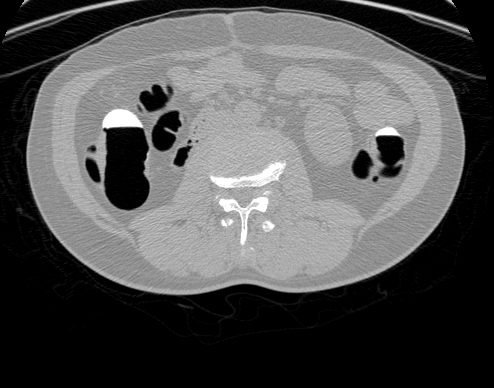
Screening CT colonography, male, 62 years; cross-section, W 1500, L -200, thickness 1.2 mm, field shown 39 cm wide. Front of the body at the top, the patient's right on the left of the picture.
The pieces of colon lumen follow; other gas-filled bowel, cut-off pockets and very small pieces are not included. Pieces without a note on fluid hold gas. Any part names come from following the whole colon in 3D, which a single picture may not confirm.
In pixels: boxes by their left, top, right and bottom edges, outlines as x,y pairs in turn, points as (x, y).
Patient prone (lying on the front): fluid settles along the front wall.
Level: about 4 cm above the top of the iliac crests. Colon lumen: 6 pieces.
1. Colonic loop, on the patient's right: (l=86, t=159, r=99, b=181); 0.7 cm wide.
2. Colonic loop, on the patient's right: (l=103, t=109, r=148, b=209); 3.2 cm wide; 15% of it is fluid, tagged (1000 HU), up to 16 mm deep, fluid at (l=103, t=109, r=140, b=129).
3. Colonic loop, on the patient's right: outline (154,85,160,87,161,91,166,97,166,100,162,106,153,110,149,110,146,108,140,99,140,96,142,94,141,93,145,91,153,95,154,92,152,87); 1.2 cm wide.
4. Colonic loop, on the patient's right: outline (175,111,178,113,177,119,180,125,177,126,176,130,173,130,167,126,164,126,162,128,166,132,172,134,175,138,168,148,158,149,153,142,153,129,163,115); 1.4 cm wide.
5. Colonic loop, on the patient's left: (l=353, t=151, r=370, b=177); 1.1 cm wide.
6. Colonic loop, on the patient's left: outline (387,127,394,129,399,134,402,142,403,155,392,165,393,168,400,167,394,175,382,173,388,165,381,159,382,153,378,148,379,145,377,142,377,136,375,135,376,132); 1.8 cm wide; 20% of it is fluid, tagged (1080 HU), up to 9 mm deep, fluid at (l=375, t=127, r=399, b=137).